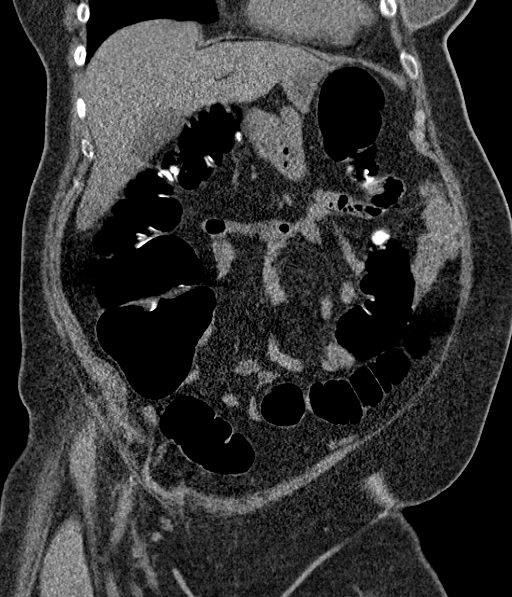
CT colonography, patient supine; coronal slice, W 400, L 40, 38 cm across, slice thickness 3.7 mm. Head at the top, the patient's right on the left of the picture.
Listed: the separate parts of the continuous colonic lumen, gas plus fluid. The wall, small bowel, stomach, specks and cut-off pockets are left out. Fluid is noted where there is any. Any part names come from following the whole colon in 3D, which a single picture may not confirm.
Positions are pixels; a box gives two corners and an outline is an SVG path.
12 separate pieces of colon lumen.
Colon, on the patient's right, at outline M151 173L168 188L153 194L174 200L179 207L177 220L163 230L142 234L131 246L138 247L163 235L177 237L197 260L201 276L191 286H172L149 296L105 304L100 296L102 267L105 260L115 258L117 253L101 250L99 236L118 218L116 210L129 201L133 185Z: 3.9 cm wide, gas, with bright residue at its wall. Colon, on the patient's right, at outline M196 289H207L214 303L210 320L193 344L188 369L177 386L163 396H144L101 343L99 321L107 311L129 307L148 314L161 301L175 300Z: 5.4 cm wide. Colon, near the midline, at outline M217 108H220L229 120L230 139L228 146L219 151L216 160L208 162L209 167L205 169L204 175L190 183L157 176V172L167 166L172 155H181L184 152L183 139L192 133L194 123H199L203 114L211 115Z: 2.6 cm wide, 15% of it is fluid, tagged (310 HU), fluid at x1=157 y1=156 x2=188 y2=180. Colon, on the patient's right, at outline M181 398L200 401L213 413L212 420L218 418L229 427V433L222 440L223 446L228 445L234 435L241 436L252 454L247 468L223 472L207 468L190 457L183 445L164 431L162 419L167 408Z: 3.3 cm wide. Colon, on the patient's left, at x1=262 y1=385 x2=302 y2=424: 2.5 cm wide. Colon, on the patient's left, at x1=311 y1=381 x2=360 y2=423: 2.6 cm wide. Colon, on the patient's left, at x1=319 y1=69 x2=382 y2=158: 4.0 cm wide. Colon, on the patient's left, at outline M379 234L386 235L389 246L401 252L403 267L410 279V296L401 333L394 341L363 354L340 342L338 328L351 311L367 309L370 300L377 298L365 291L362 283L373 272L369 263L373 254L379 252L370 248Z: 3.1 cm wide, fluid fills about 5%, tagged bright, near 490 HU, fluid at x1=371 y1=234 x2=390 y2=251. Colon, on the patient's left, at outline M361 370L368 371L381 392L379 399L372 404L367 403L362 399L358 390L355 388L353 380L351 378Z: 1.5 cm wide. Colon, on the patient's left, at x1=359 y1=152 x2=370 y2=165: 0.6 cm wide. Colon, on the patient's left, at outline M392 350H396L402 353L407 363L405 365L403 374L396 382H393L383 371L381 372L383 378L388 383V388H384L380 378L372 369L374 365L379 372L381 371L382 367L379 364V360Z: 1.8 cm wide. Colon, on the patient's left, at x1=411 y1=337 x2=424 y2=352: 0.8 cm wide.